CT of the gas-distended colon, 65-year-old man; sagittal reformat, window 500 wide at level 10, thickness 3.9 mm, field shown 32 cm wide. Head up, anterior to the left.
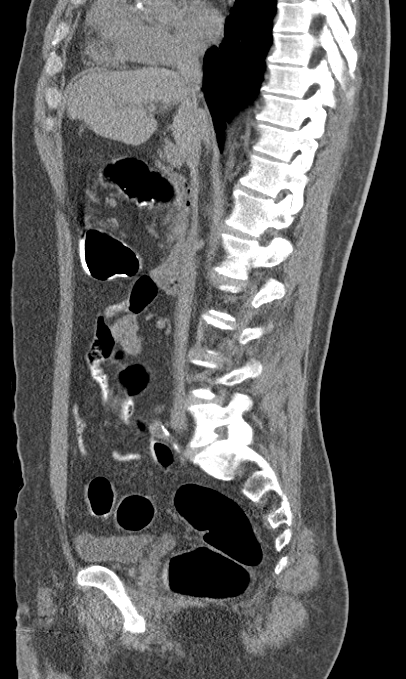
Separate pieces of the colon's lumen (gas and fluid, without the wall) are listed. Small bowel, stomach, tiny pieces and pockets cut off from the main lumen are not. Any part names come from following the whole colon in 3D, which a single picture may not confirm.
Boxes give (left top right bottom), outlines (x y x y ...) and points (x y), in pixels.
Position: prone (face down), as the fluid layers on the anterior side.
The plane lies 2 cm right of the midline. 7 separate pieces of colon lumen.
1. Transverse colon: (80 230 137 278); 3.0 cm wide; about 10% fluid, tagged (570 HU), fluid at (80 239 91 273).
2. Sigmoid colon: (89 478 111 513); 1.7 cm wide; filled with gas.
3. Hepatic flexure: outline (127 160 142 163 149 174 157 175 164 181 168 187 167 196 152 195 149 198 140 199 139 195 130 195 126 191 126 187 122 187 109 171 110 168 115 168 117 164 124 163); 2.2 cm wide; gas-filled; some tagged residue lies along the wall.
4. Sigmoid colon: (118 497 152 528); 2.4 cm wide; gas only.
5. Cecum: outline (131 368 138 368 140 370 141 375 145 379 140 389 131 393 130 386 127 380 123 377 124 374); 1.3 cm wide; filled with gas.
6. Rectum: (171 549 246 596); 3.5 cm wide; no fluid.
7. Rectosigmoid region: outline (187 485 212 491 236 505 258 546 260 558 257 562 245 563 205 540 210 529 195 526 181 513 175 502 178 492); 3.1 cm wide; gas only.